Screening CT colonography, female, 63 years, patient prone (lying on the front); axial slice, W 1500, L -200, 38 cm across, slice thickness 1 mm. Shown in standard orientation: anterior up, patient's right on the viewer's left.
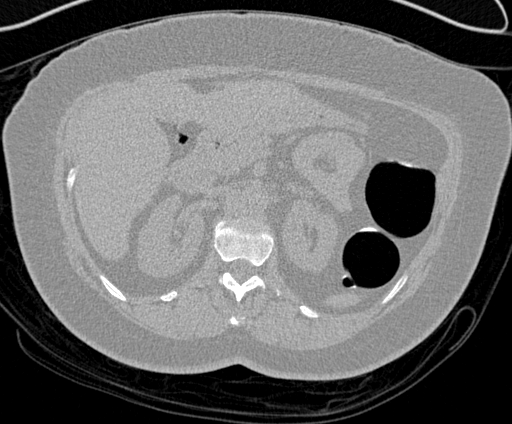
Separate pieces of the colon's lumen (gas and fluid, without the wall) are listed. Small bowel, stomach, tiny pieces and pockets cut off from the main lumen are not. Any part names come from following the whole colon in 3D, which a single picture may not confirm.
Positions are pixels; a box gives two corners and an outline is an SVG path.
Level: about 10 cm above the top of the iliac crests. 2 separate pieces of colon lumen.
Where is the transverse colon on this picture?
On the patient's left, x1=366 y1=163 x2=434 y2=237, 4.8 cm wide, gas, with bright residue at its wall.
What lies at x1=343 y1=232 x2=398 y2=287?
Descending colon, 3.9 cm wide, gas, with bright residue at its wall.